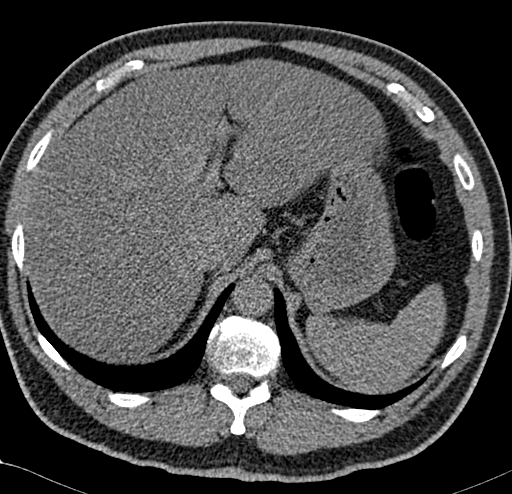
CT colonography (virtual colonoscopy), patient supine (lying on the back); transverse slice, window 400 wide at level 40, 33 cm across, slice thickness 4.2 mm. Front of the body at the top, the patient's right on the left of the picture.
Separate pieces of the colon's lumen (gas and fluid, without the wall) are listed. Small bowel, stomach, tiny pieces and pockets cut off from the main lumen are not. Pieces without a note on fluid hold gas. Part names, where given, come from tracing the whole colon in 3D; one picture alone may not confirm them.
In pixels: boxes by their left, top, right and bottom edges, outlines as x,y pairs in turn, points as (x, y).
The slice lies about 16 cm above the top of the iliac crests. Colon lumen: one piece.
Splenic flexure, on the patient's left, at (l=399, t=171, r=431, b=235): 1.9 cm wide.
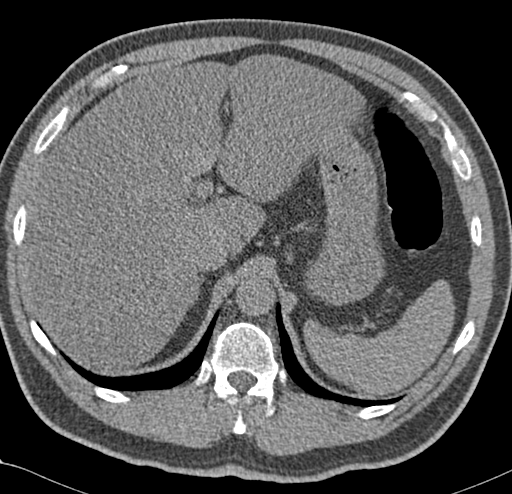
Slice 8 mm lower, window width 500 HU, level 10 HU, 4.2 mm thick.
The open lumen of the colon shows in one place.
Splenic flexure, on the patient's left, at outline (388,116,399,122,400,131,415,139,437,184,439,231,421,248,401,243,394,226,382,147,384,134,378,129): 3.2 cm wide.
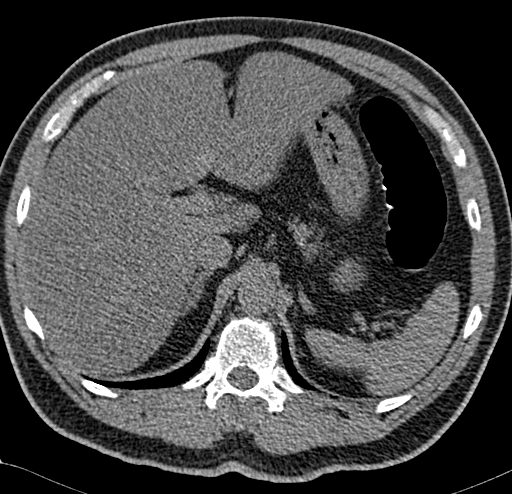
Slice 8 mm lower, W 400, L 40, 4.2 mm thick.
One piece of colon lumen.
Splenic flexure running into the transverse colon, on the patient's left, at outline (374,99,389,101,405,115,425,146,444,196,440,238,418,266,399,263,389,246,390,213,396,206,388,201,384,164,373,149,362,118,364,107): 3.4 cm wide.